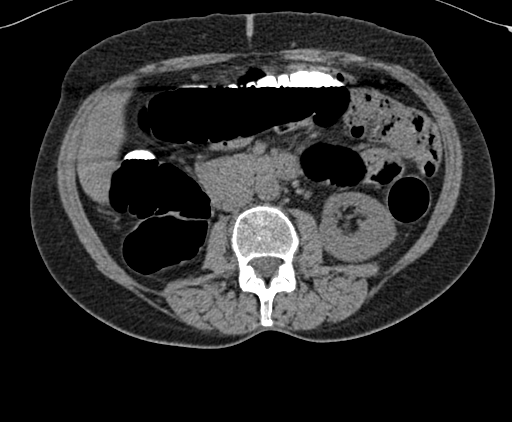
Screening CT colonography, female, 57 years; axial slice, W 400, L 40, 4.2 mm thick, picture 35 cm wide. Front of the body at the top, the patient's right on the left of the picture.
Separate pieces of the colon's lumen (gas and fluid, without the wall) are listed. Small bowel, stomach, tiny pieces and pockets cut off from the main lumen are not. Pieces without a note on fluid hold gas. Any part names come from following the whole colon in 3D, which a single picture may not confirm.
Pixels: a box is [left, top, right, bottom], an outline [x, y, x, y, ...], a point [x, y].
Patient prone: fluid settles along the anterior wall.
The slice lies about 6 cm above the top of the iliac crests. Colon lumen: 5 pieces.
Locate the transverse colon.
Transverse colon running into the hepatic flexure, on the patient's right, outline [134, 151, 150, 153, 153, 159, 142, 163, 154, 164, 152, 169, 172, 167, 190, 179, 206, 196, 209, 214, 194, 216, 183, 213, 181, 208, 157, 213, 161, 208, 156, 205, 151, 213, 140, 217, 137, 210, 130, 210, 129, 201, 123, 209, 118, 208, 112, 200, 112, 188, 125, 163, 125, 156], 2.8 cm wide, 5% of it is fluid, tagged bright, near 1000 HU, up to 8 mm deep, fluid at [124, 151, 153, 162]; across the midline, outline [298, 72, 322, 73, 341, 84, 346, 102, 328, 121, 319, 122, 319, 113, 312, 110, 247, 134, 216, 140, 208, 136, 202, 141, 167, 139, 153, 130, 149, 107, 166, 93, 172, 95, 199, 86, 206, 90, 225, 89, 228, 85, 237, 86, 237, 92, 246, 92, 247, 84, 264, 77, 278, 78], 3.5 cm wide, 15% of it is fluid, tagged (900 HU), up to 13 mm deep, fluid at [247, 72, 341, 90] and [226, 85, 237, 90].
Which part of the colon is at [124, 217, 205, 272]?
Hepatic flexure running into the ascending colon, 3.1 cm wide.
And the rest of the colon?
Sigmoid colon, on the patient's left, [306, 147, 360, 182], 2.1 cm wide.
Descending colon, on the patient's left, [390, 179, 427, 220], 2.5 cm wide.